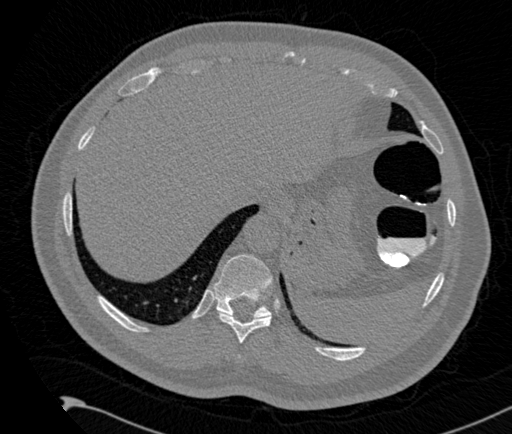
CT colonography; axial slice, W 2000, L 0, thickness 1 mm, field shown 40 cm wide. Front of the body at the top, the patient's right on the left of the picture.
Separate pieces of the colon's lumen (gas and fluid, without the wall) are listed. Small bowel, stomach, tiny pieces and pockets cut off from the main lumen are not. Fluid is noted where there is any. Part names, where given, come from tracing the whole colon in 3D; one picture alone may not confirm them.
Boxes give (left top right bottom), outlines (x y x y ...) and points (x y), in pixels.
The fluid lies against the back wall of the bowel, so the patient is supine (face up).
Height: about 18 cm above the top of the iliac crests. Colon lumen: 2 pieces.
Transverse colon near the splenic flexure, on the patient's left, at (374 142 440 202): 3.9 cm wide, gas-filled; some tagged residue lies along the wall. Descending colon, on the patient's left, at (377 207 427 267): 3.6 cm wide, 50% of it is fluid, contrast-tagged, about 560 HU, up to 26 mm deep, fluid at (379 235 427 267).
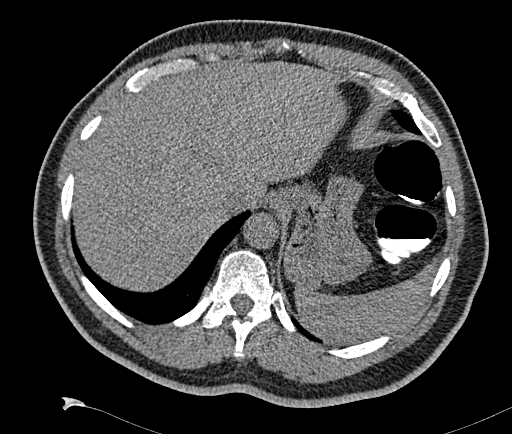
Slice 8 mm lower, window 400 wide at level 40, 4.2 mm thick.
2 separate pieces of colon lumen.
Transverse colon near the splenic flexure, on the patient's left, at (375 144 439 200): 3.6 cm wide, gas-filled; some tagged residue lies along the wall. Descending colon, on the patient's left, at (376 207 434 262): 3.4 cm wide, 35% of it is fluid, tagged (450 HU), up to 22 mm deep, fluid at (379 235 430 262).
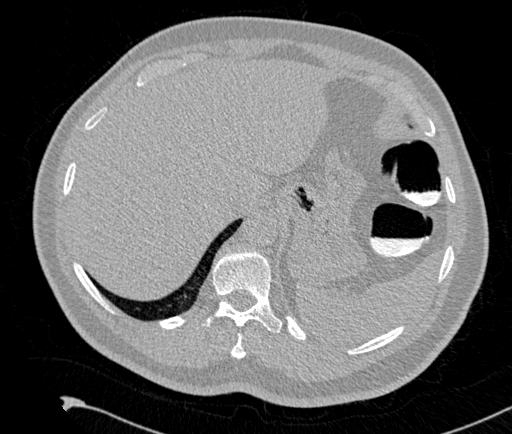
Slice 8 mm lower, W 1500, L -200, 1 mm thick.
Colon lumen: 2 pieces.
Descending colon, on the patient's left, at (371 204 431 256): 3.8 cm wide, fluid fills about 35%, tagged bright, near 490 HU, up to 17 mm deep, fluid at (371 235 428 256). Transverse colon near the splenic flexure, on the patient's left, at (382 141 441 205): 3.1 cm wide, fluid fills about 20%, tagged (600 HU), up to 13 mm deep, fluid at (402 189 441 205).